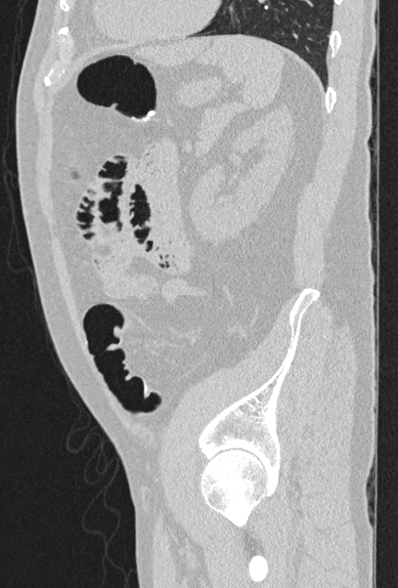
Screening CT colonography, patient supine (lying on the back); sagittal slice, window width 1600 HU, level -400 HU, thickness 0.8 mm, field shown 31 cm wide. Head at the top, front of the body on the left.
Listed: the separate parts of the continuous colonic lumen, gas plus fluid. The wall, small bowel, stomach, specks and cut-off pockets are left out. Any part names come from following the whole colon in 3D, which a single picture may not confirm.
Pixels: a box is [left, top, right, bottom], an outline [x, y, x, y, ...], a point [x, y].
The plane lies 8 cm left of the midline. Colon lumen: 2 pieces.
Splenic flexure at [78, 55, 155, 117]: 3.5 cm wide, gas, with bright residue at its wall. Sigmoid colon at outline [102, 304, 112, 306, 122, 318, 121, 326, 116, 324, 112, 328, 112, 334, 118, 341, 111, 342, 104, 349, 122, 351, 122, 368, 127, 371, 124, 380, 139, 378, 144, 400, 152, 392, 158, 396, 159, 403, 152, 410, 126, 409, 110, 389, 96, 364, 95, 355, 90, 352, 84, 319, 93, 306]: 2.4 cm wide, filled with gas.